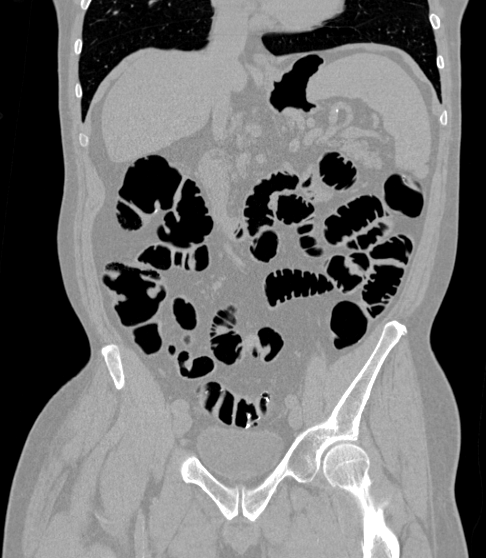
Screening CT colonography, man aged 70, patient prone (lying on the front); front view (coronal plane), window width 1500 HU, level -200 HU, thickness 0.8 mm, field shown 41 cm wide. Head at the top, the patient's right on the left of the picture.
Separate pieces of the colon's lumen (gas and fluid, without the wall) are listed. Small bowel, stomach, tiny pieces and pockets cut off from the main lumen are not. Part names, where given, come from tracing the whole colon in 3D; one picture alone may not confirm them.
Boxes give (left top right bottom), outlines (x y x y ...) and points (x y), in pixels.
10 separate pieces of colon lumen.
| Part | Side | Place | Width | Content |
| --- | --- | --- | --- | --- |
| upper cecum or lowest ascending colon | on the patient's right | outline (113 263 141 271 155 271 158 274 155 277 150 273 138 273 143 281 154 284 145 289 151 299 154 299 162 289 164 291 163 298 158 302 156 310 149 318 130 325 122 323 115 307 119 302 128 299 125 294 118 293 104 282 105 276 114 281 121 274 120 269 109 266) | 2.4 cm | filled with gas |
| ascending colon near the hepatic flexure | on the patient's right | outline (119 202 131 209 138 216 140 220 140 226 138 228 124 228 121 225 122 223 119 221 117 216 121 214 120 210 117 208) | 1.5 cm | gas only |
| hepatic flexure | on the patient's right | (119 155 180 212) | 3.4 cm | no fluid |
| cecum | on the patient's right | (134 324 160 353) | 1.9 cm | gas-filled, no fluid |
| transverse colon running into the hepatic flexure | on the patient's right | outline (188 179 194 182 194 186 199 190 193 195 201 197 203 206 207 209 204 215 210 217 212 226 209 232 202 236 200 242 190 241 187 247 181 247 171 241 162 240 159 237 158 229 162 227 167 235 171 232 164 219 170 211 175 221 177 223 180 221 181 216 177 208 182 198 182 189) | 2.4 cm | no fluid |
| sigmoid colon | on the patient's right | outline (211 382 219 385 219 394 214 404 210 409 208 409 206 408 207 400 210 394 208 384) | 0.9 cm | gas only |
| sigmoid colon | on the patient's right | outline (227 391 232 396 232 407 229 424 224 422 219 417 220 409 224 402) | 1.0 cm | no fluid |
| sigmoid colon | near the midline | outline (242 399 246 405 248 406 251 404 257 416 256 418 252 419 252 414 249 411 246 411 246 421 244 427 236 424 238 404) | 0.9 cm | gas, with bright residue at its wall |
| sigmoid-descending junction | on the patient's left | (331 301 366 348) | 2.8 cm | no fluid |
| descending colon | on the patient's left | (385 175 422 216) | 2.1 cm | gas only |